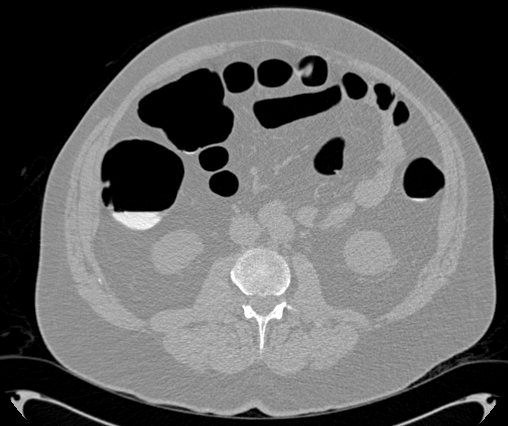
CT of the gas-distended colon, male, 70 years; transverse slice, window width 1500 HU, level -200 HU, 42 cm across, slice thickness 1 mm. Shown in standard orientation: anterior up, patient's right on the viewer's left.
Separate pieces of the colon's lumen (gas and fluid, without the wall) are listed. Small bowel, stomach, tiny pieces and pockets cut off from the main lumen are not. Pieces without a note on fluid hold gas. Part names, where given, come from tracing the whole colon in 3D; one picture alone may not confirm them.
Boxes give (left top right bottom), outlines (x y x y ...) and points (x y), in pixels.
Position: supine, as the fluid layers on the posterior side.
Level: about 5 cm above the iliac crests. The open lumen of the colon shows in 3 places.
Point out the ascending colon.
On the patient's right, (102 140 183 230), 5.7 cm wide, fluid fills about 15%, contrast-tagged, about 410 HU, up to 18 mm deep, fluid at (113 209 166 230).
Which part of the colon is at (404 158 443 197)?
Descending colon, 2.9 cm wide, gas, with bright residue at its wall.
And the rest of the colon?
Transverse colon near the right colic (hepatic) flexure, on the patient's right, (138 69 232 150), 5.3 cm wide.